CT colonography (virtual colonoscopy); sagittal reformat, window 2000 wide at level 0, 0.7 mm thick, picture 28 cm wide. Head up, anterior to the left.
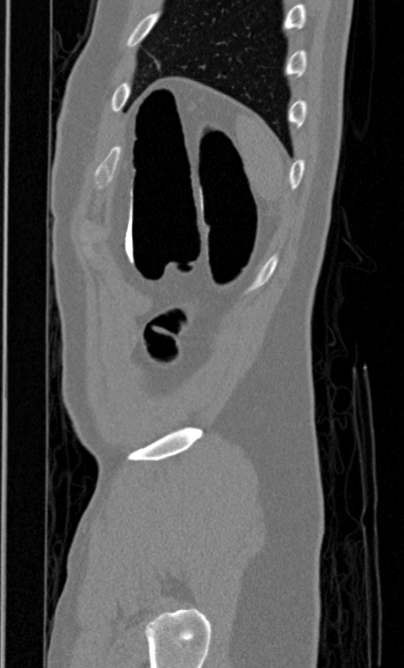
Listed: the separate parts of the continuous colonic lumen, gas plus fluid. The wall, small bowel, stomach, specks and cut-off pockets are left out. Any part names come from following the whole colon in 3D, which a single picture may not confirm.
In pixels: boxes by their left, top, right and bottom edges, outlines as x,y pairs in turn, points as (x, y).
Position: prone (face down), as the fluid layers on the anterior side.
The plane lies 13 cm left of the midline. The open lumen of the colon shows in 3 places.
1. Splenic flexure running into the transverse colon: (l=125, t=89, r=199, b=278); 4.7 cm wide; about 5% fluid, tagged (1320 HU), up to 7 mm deep, fluid at (l=125, t=190, r=134, b=263).
2. Descending colon: outline (178,309,184,315,185,319,178,322,179,325,176,332,154,323,150,325,150,329,154,332,171,337,170,338,174,340,176,352,172,357,166,360,152,356,148,350,149,344,144,336,147,324,161,315,167,315,170,311); 1.6 cm wide; gas-filled, no fluid.
3. Descending colon near the splenic flexure: (l=199, t=131, r=256, b=283); 3.5 cm wide; gas-filled; some tagged residue lies along the wall.